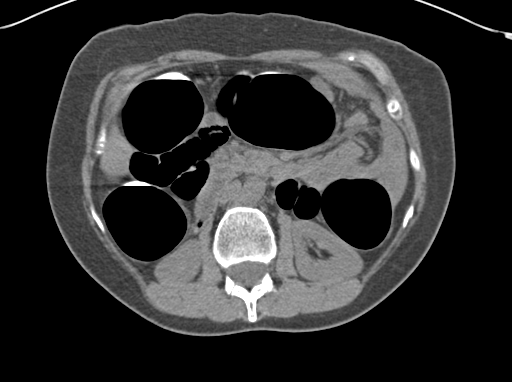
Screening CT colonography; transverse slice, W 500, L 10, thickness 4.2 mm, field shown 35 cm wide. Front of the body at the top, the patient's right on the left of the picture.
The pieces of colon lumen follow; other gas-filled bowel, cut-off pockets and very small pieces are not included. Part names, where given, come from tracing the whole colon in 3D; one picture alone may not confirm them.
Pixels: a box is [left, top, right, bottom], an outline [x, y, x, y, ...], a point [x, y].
The fluid lies against the front wall of the bowel, so the patient is prone.
Level: about 8 cm above the iliac crests. Colon lumen: 4 pieces.
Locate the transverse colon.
On the patient's right, [124, 73, 202, 152], 4.4 cm wide, 5% of it is fluid, tagged (610 HU), up to 6 mm deep, fluid at [155, 73, 188, 81]; near the midline, [220, 72, 332, 148], 4.9 cm wide, gas only.
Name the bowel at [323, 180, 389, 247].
Descending colon, 4.2 cm wide, no fluid.
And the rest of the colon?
Ascending colon near the hepatic flexure, on the patient's right, [104, 187, 185, 259], 4.7 cm wide, gas-filled; some tagged residue lies along the wall.